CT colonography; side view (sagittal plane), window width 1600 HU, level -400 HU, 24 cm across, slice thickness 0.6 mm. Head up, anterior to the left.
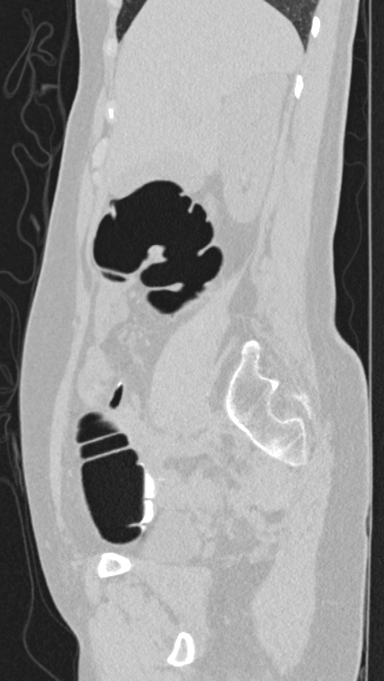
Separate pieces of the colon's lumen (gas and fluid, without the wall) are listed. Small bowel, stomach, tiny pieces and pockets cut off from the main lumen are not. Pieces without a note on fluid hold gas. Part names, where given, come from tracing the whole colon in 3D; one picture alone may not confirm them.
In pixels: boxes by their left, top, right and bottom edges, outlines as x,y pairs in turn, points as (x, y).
Patient supine (lying on the back): fluid settles along the posterior wall.
The plane lies 5 cm right of the midline. Colon lumen: 4 pieces.
1. Colon: outline (89,414,97,415,97,421,99,423,106,425,114,431,109,432,108,434,92,437,91,439,78,441,78,436,81,428,81,420,86,415); 1.2 cm wide.
2. Colon: outline (116,435,123,435,126,438,127,444,122,445,121,447,93,454,92,456,82,456,83,446); 0.8 cm wide.
3. Colon: (l=82, t=450, r=154, b=543); 4.0 cm wide; 15% of it is fluid, tagged bright, near 530 HU, up to 10 mm deep, fluid at (l=139, t=467, r=154, b=531).
4. Colon: outline (152,182,177,185,181,189,178,195,190,200,186,210,189,214,196,204,200,206,212,235,196,255,202,256,213,246,221,256,213,277,172,312,162,312,153,305,149,293,179,292,185,284,148,286,141,278,151,265,168,260,163,255,163,244,151,244,137,268,128,273,99,265,94,256,102,219,105,215,113,219,117,216,114,201); 3.7 cm wide.